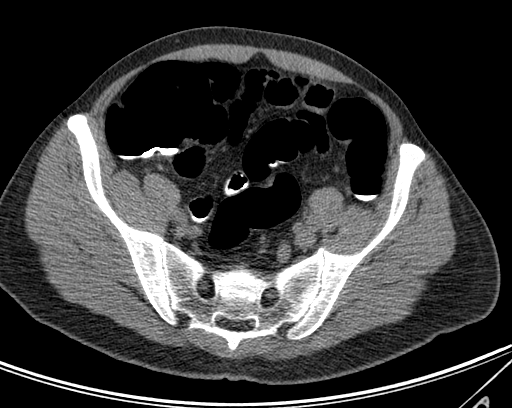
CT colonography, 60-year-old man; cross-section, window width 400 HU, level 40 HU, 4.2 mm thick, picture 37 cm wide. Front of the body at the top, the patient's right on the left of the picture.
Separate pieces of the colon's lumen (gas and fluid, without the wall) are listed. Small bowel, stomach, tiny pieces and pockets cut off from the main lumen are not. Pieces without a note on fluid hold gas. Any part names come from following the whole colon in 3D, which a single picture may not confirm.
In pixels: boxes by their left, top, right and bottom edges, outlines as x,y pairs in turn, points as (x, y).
Patient supine (lying on the back): fluid settles along the posterior wall.
The slice lies about 8 cm below the iliac crests. The open lumen of the colon shows in 5 places.
Colonic loop, on the patient's right, at outline (167,62,176,63,170,86,177,92,185,90,185,64,196,66,207,85,210,118,212,121,218,107,222,108,224,131,210,141,207,135,183,135,174,143,172,153,156,151,147,156,123,158,108,135,110,110,115,107,125,118,125,94,149,68): 4.4 cm wide, 5% of it is fluid, tagged (980 HU), fluid at (l=120, t=145, r=175, b=158). Colonic loop, near the midline, at outline (283,176,293,181,298,194,298,203,292,213,270,225,248,225,245,234,233,243,219,245,213,241,214,223,219,208,226,200,236,198,249,189,272,189,276,180): 2.6 cm wide. Colonic loop, near the midline, at outline (279,120,285,121,288,125,295,154,288,159,271,155,270,161,261,163,266,169,264,173,253,177,245,166,248,146,265,126): 2.3 cm wide. Colonic loop, on the patient's left, at (l=294, t=123, r=311, b=149): 1.0 cm wide. Colonic loop, on the patient's left, at outline (358,99,367,102,368,108,377,110,384,129,384,156,376,176,377,189,370,193,355,190,353,181,356,177,350,171,348,152,358,138,351,135,336,136,329,122,329,114,338,102): 2.6 cm wide, gas-filled; some tagged residue lies along the wall.